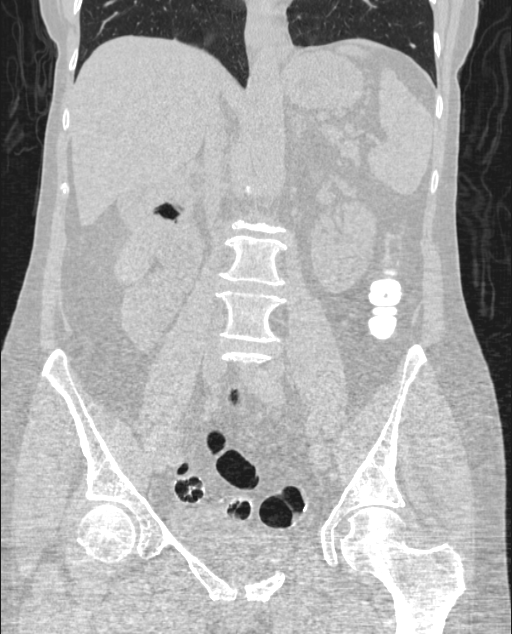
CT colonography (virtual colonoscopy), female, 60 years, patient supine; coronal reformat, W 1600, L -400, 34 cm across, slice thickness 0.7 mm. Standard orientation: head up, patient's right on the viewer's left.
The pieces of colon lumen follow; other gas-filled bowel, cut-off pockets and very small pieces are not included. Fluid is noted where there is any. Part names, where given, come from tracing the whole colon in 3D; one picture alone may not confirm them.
In pixels: boxes by their left, top, right and bottom edges, outlines as x,y pairs in turn, points as (x, y).
The open lumen of the colon shows in 4 places.
Sigmoid colon, on the patient's right, at (l=208, t=433, r=224, b=452): 1.0 cm wide. Sigmoid colon, near the midline, at outline (231,450,238,453,254,468,254,478,257,478,257,481,252,488,250,486,240,488,239,486,232,484,229,480,223,477,217,468,218,459,227,451): 1.8 cm wide. Sigmoid colon, near the midline, at outline (286,487,294,487,299,492,303,503,301,511,294,511,294,508,284,500,283,502,285,505,291,510,289,525,273,526,265,523,260,515,262,503,270,497,283,499): 1.8 cm wide, gas, with bright residue at its wall. Descending colon, on the patient's left, at (l=369, t=270, r=401, b=338): 1.9 cm wide, fluid-filled, almost no gas, contrast-tagged, about 1290 HU.